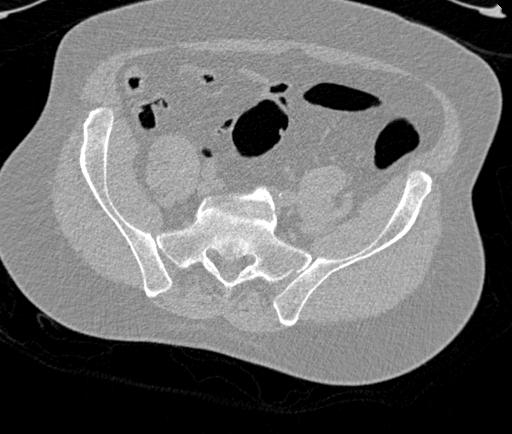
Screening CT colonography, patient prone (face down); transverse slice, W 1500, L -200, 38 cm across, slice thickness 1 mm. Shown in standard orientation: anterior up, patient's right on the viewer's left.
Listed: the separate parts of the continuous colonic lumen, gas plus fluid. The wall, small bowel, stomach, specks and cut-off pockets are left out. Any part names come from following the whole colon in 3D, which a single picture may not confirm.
Pixels: a box is [left, top, right, bottom], an outline [x, y, x, y, ...], a point [x, y].
Height: about 5 cm below the top of the iliac crests. The open lumen of the colon shows in 3 places.
1. Sigmoid colon, near the midline: [233, 100, 287, 155]; 3.1 cm wide; gas-filled, no fluid.
2. Sigmoid colon, on the patient's left: outline [323, 83, 335, 84, 369, 94, 376, 98, 378, 103, 371, 104, 363, 109, 349, 110, 324, 106, 305, 98, 304, 95, 306, 92]; 1.8 cm wide; gas only.
3. Sigmoid-descending junction, on the patient's left: outline [398, 120, 403, 120, 407, 125, 411, 125, 418, 137, 417, 144, 385, 167, 378, 167, 375, 162, 376, 142, 381, 132, 390, 123]; 2.4 cm wide; no fluid.